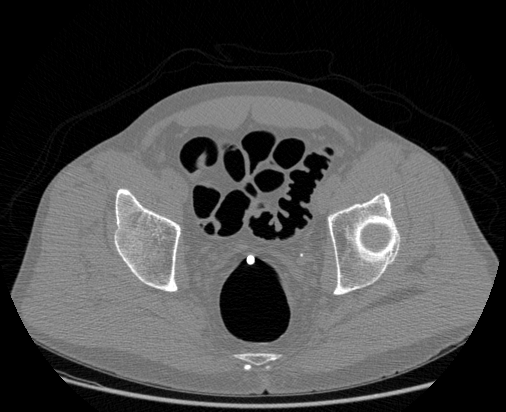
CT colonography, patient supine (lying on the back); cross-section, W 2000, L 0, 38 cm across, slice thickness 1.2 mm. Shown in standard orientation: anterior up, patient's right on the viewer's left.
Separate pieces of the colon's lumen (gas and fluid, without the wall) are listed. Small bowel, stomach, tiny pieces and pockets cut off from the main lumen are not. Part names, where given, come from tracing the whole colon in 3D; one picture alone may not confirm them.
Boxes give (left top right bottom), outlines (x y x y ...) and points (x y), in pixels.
Height: about 13 cm below the top of the iliac crests. The open lumen of the colon shows in 2 places.
1. Rectum, near the midline: (220 258 289 341); 4.9 cm wide; gas-filled; some tagged residue lies along the wall.
2. Sigmoid colon, on the patient's left: outline (313 153 325 157 327 167 319 169 322 176 313 180 315 185 309 194 309 200 298 202 311 217 304 213 302 218 306 223 300 228 296 226 293 233 284 238 276 235 274 238 267 239 256 235 249 225 250 219 251 217 257 219 264 212 272 216 267 224 273 225 275 232 281 231 283 225 278 212 285 218 290 214 279 205 279 200 292 199 287 193 291 190 289 185 295 182 290 174 295 170 308 173 310 168 304 161); 1.4 cm wide; gas only.